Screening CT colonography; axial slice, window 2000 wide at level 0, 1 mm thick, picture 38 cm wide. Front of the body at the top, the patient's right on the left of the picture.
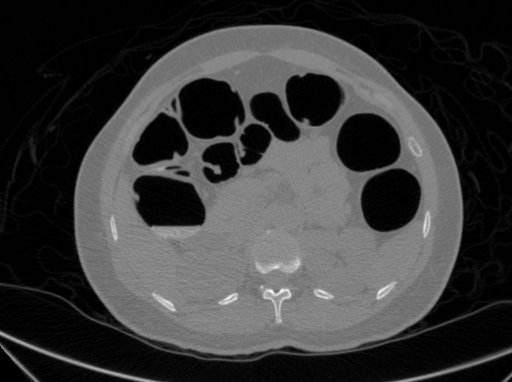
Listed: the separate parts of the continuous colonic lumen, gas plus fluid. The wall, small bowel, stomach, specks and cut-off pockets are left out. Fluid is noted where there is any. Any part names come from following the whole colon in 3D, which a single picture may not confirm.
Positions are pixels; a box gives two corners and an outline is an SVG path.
Patient supine (lying on the back): fluid settles along the posterior wall.
The slice lies about 13 cm above the top of the iliac crests. Colon lumen: 6 pieces.
1. Transverse colon running into the hepatic flexure, on the patient's right: outline M162 113L177 122L187 143L186 150L182 154L174 150L171 158L144 164L139 163L133 156L135 147L146 128Z; 2.7 cm wide.
2. Hepatic flexure running into the ascending colon, on the patient's right: x1=134 y1=176 x2=204 y2=238; 4.2 cm wide; fluid fills about 20%, about 160 HU, up to 11 mm deep, fluid at x1=149 y1=224 x2=201 y2=238.
3. Transverse colon, on the patient's right: x1=179 y1=79 x2=243 y2=137; 4.0 cm wide.
4. Transverse colon, on the patient's left: x1=286 y1=74 x2=340 y2=125; 3.4 cm wide.
5. Transverse colon near the left colic (splenic) flexure, on the patient's left: x1=337 y1=114 x2=399 y2=170; 4.1 cm wide.
6. Descending colon near the left colic (splenic) flexure, on the patient's left: x1=362 y1=169 x2=419 y2=230; 4.1 cm wide.